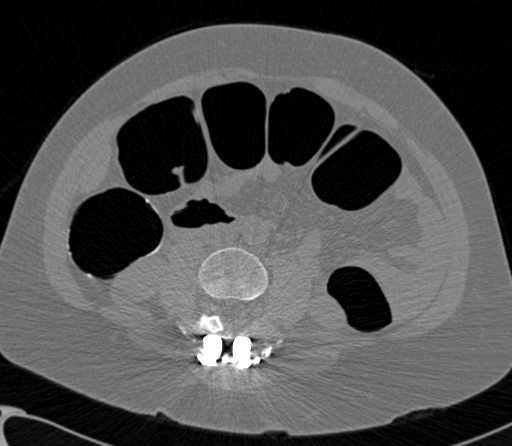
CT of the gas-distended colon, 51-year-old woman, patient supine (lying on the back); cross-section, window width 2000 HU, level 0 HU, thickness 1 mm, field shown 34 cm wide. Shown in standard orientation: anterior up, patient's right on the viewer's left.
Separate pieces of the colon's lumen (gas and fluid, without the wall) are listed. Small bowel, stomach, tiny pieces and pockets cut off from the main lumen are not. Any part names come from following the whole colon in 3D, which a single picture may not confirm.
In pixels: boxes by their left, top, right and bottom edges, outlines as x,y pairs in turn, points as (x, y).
Level: about 4 cm above the top of the iliac crests. The open lumen of the colon shows in 7 places.
| Part | Side | Place | Width | Content |
| --- | --- | --- | --- | --- |
| loop of colon | on the patient's right | (l=69, t=188, r=162, b=278) | 5.0 cm | gas-filled; some tagged residue lies along the wall |
| loop of colon | on the patient's right | (l=117, t=97, r=206, b=193) | 4.3 cm | gas only |
| loop of colon | near the midline | (l=202, t=82, r=265, b=168) | 4.0 cm | filled with gas |
| loop of colon | on the patient's left | (l=268, t=88, r=333, b=165) | 4.1 cm | no fluid |
| loop of colon | on the patient's left | (l=312, t=131, r=400, b=209) | 4.1 cm | no fluid |
| loop of colon | on the patient's left | (l=322, t=125, r=354, b=154) | 0.6 cm | no fluid |
| loop of colon | on the patient's left | (l=328, t=267, r=390, b=331) | 2.8 cm | no fluid |